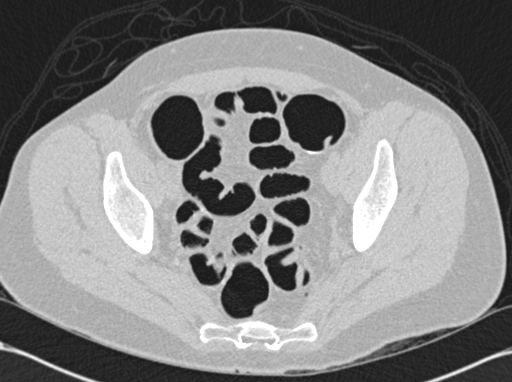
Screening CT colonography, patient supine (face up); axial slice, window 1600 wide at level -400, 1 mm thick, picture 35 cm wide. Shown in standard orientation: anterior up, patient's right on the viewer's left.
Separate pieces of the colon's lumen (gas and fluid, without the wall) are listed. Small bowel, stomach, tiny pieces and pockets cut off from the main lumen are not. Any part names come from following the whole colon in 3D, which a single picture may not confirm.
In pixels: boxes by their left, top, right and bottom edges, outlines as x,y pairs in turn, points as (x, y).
Level: about 10 cm below the top of the iliac crests. 5 separate pieces of colon lumen.
| Part | Side | Place | Width | Content |
| --- | --- | --- | --- | --- |
| cecum | on the patient's right | (l=152, t=96, r=202, b=158) | 3.4 cm | gas only |
| sigmoid colon near the rectum | near the midline | (l=222, t=263, r=267, b=317) | 2.6 cm | filled with gas |
| sigmoid colon | near the midline | outline (290,248,292,249,278,262,284,267,290,266,294,263,296,265,293,276,295,284,294,287,292,289,285,289,274,282,265,261,269,256,275,255) | 1.3 cm | gas-filled, no fluid |
| sigmoid colon | near the midline | (l=269, t=223, r=292, b=244) | 1.2 cm | filled with gas |
| sigmoid colon | on the patient's left | (l=283, t=95, r=344, b=150) | 3.2 cm | no fluid |